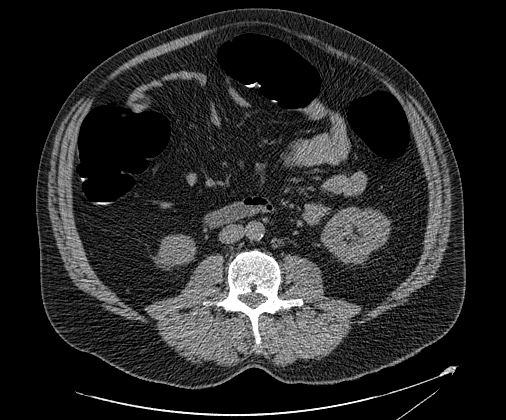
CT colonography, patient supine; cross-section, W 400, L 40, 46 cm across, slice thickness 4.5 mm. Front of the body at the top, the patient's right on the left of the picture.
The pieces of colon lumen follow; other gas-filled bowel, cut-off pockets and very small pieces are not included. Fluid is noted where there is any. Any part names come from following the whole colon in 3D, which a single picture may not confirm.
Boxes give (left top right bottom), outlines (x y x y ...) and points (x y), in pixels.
Level: about 7 cm above the iliac crests. Colon lumen: 3 pieces.
| Part | Side | Place | Width | Content |
| --- | --- | --- | --- | --- |
| ascending colon near the cecum | on the patient's right | outline (98 108 110 109 116 121 148 112 160 115 168 125 161 150 143 155 146 166 141 171 121 167 117 173 131 179 131 184 103 204 96 203 85 191 83 185 90 177 81 175 78 169 82 165 81 155 86 152 85 146 79 144 82 125) | 4.6 cm | gas |
| transverse colon | near the midline | outline (245 35 279 42 299 56 317 75 316 94 304 104 283 105 262 91 264 85 259 80 245 83 229 72 222 62 222 49) | 4.4 cm | gas, with bright residue at its wall |
| descending colon | on the patient's left | (349 93 406 155) | 4.5 cm | gas |
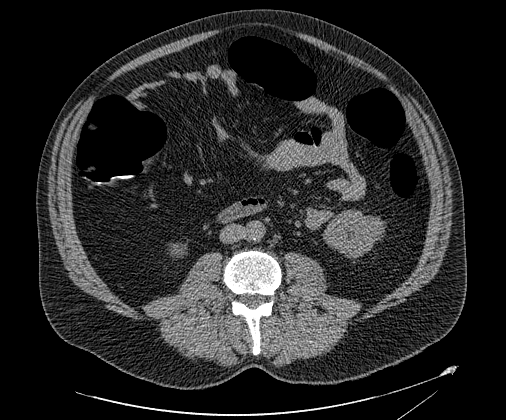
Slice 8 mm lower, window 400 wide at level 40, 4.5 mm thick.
5 separate pieces of colon lumen.
| Part | Side | Place | Width | Content |
| --- | --- | --- | --- | --- |
| ascending colon near the cecum | on the patient's right | outline (113 97 138 112 157 117 165 133 160 146 138 162 140 169 131 177 112 178 111 175 99 180 90 176 101 172 94 163 79 166 79 143 83 135 102 127 99 121 89 117 94 106) | 5.0 cm | a little fluid, tagged (590 HU), up to 5 mm deep, fluid at (118 174 132 178) |
| transverse colon | near the midline | outline (245 38 267 41 287 49 300 65 311 72 314 78 312 91 301 98 287 97 268 91 257 81 248 80 233 66 230 58 232 46) | 4.0 cm | gas |
| sigmoid colon | on the patient's left | (299 134 311 143) | 0.5 cm | gas |
| descending colon | on the patient's left | (347 90 403 142) | 4.3 cm | gas |
| junction of the sigmoid and descending colon | on the patient's left | (392 159 413 193) | 1.9 cm | gas |
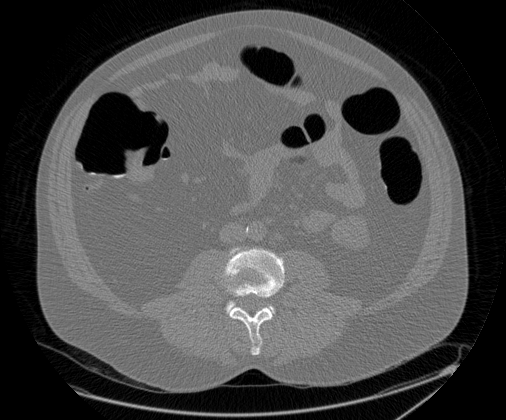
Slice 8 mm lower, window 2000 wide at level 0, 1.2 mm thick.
6 separate pieces of colon lumen.
| Part | Side | Place | Width | Content |
| --- | --- | --- | --- | --- |
| ascending colon near the cecum | on the patient's right | outline (107 93 127 96 140 111 153 113 159 124 164 122 167 126 155 162 143 163 149 148 146 145 124 149 124 172 119 178 89 174 76 158 90 110) | 4.9 cm | a little fluid, tagged (330 HU), up to 6 mm deep, fluid at (89 171 98 175) and (108 173 123 178) |
| transverse colon | near the midline | (242 48 293 84) | 2.8 cm | gas |
| sigmoid colon | on the patient's left | (282 127 308 147) | 1.8 cm | gas |
| sigmoid colon | on the patient's left | (304 115 324 141) | 1.7 cm | gas |
| descending colon | on the patient's left | (342 88 399 133) | 3.8 cm | gas |
| junction of the sigmoid and descending colon | on the patient's left | (380 137 421 203) | 3.6 cm | gas |